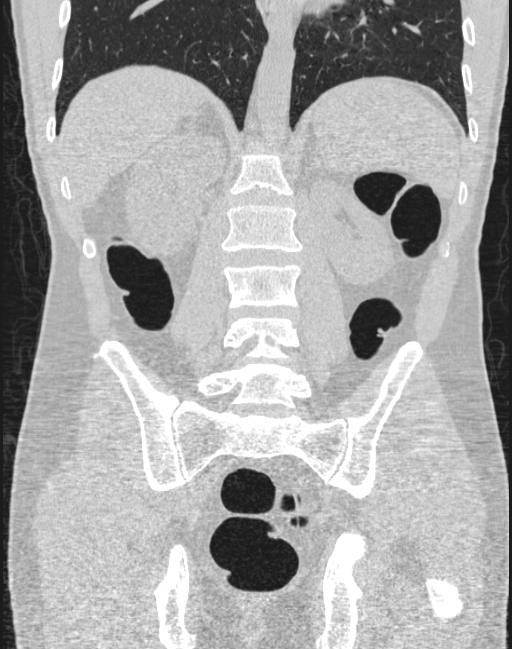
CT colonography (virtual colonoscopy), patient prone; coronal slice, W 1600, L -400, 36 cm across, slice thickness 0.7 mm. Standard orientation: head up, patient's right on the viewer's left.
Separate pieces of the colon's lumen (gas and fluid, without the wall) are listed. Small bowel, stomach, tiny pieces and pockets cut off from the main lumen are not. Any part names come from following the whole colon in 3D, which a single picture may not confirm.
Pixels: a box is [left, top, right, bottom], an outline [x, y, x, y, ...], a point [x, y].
7 separate pieces of colon lumen.
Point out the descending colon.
On the patient's left, outline [372, 299, 388, 301, 398, 311, 400, 317, 395, 325, 390, 325, 386, 330, 380, 326, 377, 327, 375, 336, 382, 338, 381, 342, 373, 354, 364, 358, 355, 353, 350, 339, 352, 333, 350, 323, 360, 304], 2.0 cm wide, filled with gas; on the patient's left, [354, 173, 405, 214], 2.5 cm wide, no fluid; on the patient's left, [391, 185, 440, 255], 3.2 cm wide, gas only.
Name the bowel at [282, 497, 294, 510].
Sigmoid colon, 0.7 cm wide, filled with gas.
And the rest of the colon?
Ascending colon near the hepatic flexure, on the patient's right, outline [112, 246, 132, 247, 146, 259, 160, 263, 173, 298, 170, 315, 161, 328, 143, 328, 127, 308, 124, 296, 129, 295, 130, 291, 117, 284, 110, 273, 107, 252], 3.1 cm wide, gas-filled, no fluid.
Rectum, near the midline, [210, 517, 297, 590], 3.8 cm wide, gas only.
Rectosigmoid region, near the midline, [221, 469, 274, 512], 3.0 cm wide, no fluid.